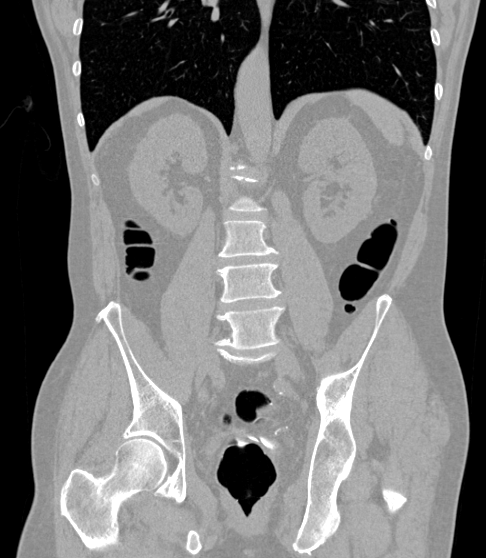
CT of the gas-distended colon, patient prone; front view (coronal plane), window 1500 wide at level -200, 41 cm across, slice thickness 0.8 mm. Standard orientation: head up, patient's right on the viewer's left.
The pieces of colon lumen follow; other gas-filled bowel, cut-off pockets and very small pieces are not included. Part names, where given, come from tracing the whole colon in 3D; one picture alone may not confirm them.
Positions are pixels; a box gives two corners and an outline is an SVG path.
The open lumen of the colon shows in 7 places.
| Part | Side | Place | Width | Content |
| --- | --- | --- | --- | --- |
| ascending colon near the right colic (hepatic) flexure | on the patient's right | x1=124 y1=229 x2=151 y2=243 | 1.1 cm | gas only |
| ascending colon | on the patient's right | x1=126 y1=247 x2=153 y2=272 | 1.6 cm | no fluid |
| ascending colon | on the patient's right | x1=135 y1=272 x2=147 y2=279 | 0.6 cm | gas-filled, no fluid |
| rectum | near the midline | outline M249 444L256 445L269 459L275 477L251 506L247 515L239 499L219 481L218 469L227 448H244Z | 4.1 cm | gas-filled; some tagged residue lies along the wall |
| sigmoid colon | near the midline | x1=236 y1=391 x2=266 y2=420 | 1.8 cm | no fluid |
| descending colon | on the patient's left | x1=339 y1=265 x2=377 y2=300 | 2.5 cm | filled with gas |
| descending colon | on the patient's left | outline M386 224L395 229L396 236L384 266L382 268H375L359 261L357 257L358 252L363 243L372 237V233L375 229Z | 2.4 cm | filled with gas |